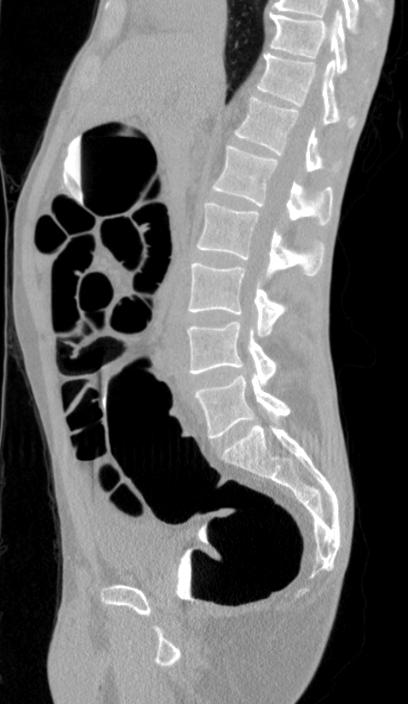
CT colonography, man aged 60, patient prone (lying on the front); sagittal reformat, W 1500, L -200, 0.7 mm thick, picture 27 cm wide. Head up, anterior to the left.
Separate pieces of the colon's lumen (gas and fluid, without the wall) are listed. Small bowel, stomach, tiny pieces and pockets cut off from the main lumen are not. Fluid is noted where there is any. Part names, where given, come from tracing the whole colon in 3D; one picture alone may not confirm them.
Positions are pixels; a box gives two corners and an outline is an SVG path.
The plane lies in the midline. Colon lumen: 5 pieces.
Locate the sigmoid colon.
x1=100 y1=466 x2=118 y2=490, 1.1 cm wide; stretch from the rectum to the sigmoid colon, outline M142 359L149 363L143 368L145 371L168 388L171 405L167 414L177 420L180 436L191 437L202 458L217 473L215 487L234 481L263 494L295 523L302 543L298 570L281 589L238 604L177 595L178 567L187 550H197L218 562L223 560L216 547L199 539L202 525L214 518H226L237 509L221 506L196 511L182 522L161 520L112 454L103 398L111 381L124 368Z, 5.4 cm wide, about 5% fluid, tagged (600 HU), up to 13 mm deep, fluid at x1=103 y1=393 x2=107 y2=405, x1=198 y1=524 x2=210 y2=543 and x1=176 y1=550 x2=195 y2=599; outline M121 485H124L139 501L141 506L139 514H129L128 512L119 508L111 499L112 494Z, 1.3 cm wide.
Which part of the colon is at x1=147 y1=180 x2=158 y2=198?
Transverse colon, 0.5 cm wide.
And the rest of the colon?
Transverse colon, x1=63 y1=123 x2=156 y2=215, 5.2 cm wide, fluid fills about 20%, tagged (510 HU), up to 15 mm deep, fluid at x1=63 y1=136 x2=85 y2=202.